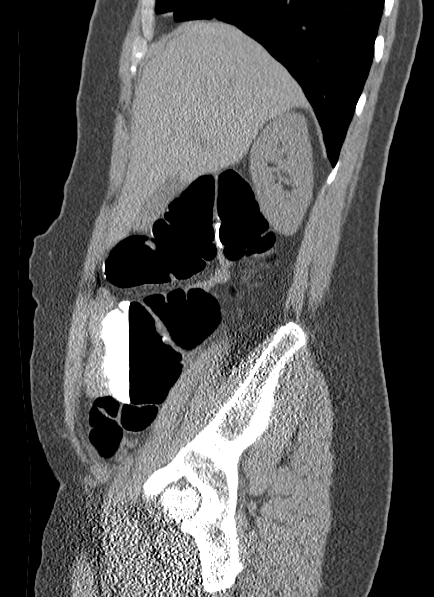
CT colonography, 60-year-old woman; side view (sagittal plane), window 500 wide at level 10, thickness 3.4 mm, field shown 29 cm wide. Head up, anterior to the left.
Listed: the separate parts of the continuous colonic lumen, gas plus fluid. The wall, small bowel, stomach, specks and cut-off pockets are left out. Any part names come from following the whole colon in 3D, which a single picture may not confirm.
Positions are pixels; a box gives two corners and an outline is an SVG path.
Position: prone, as the fluid layers on the anterior side.
The plane lies 7 cm right of the midline. The open lumen of the colon shows in 4 places.
Cecum at x1=102 y1=301 x2=180 y2=403: 4.5 cm wide, about 40% fluid, tagged (1070 HU), up to 20 mm deep, fluid at x1=102 y1=301 x2=131 y2=403. Transverse colon running into the right colic (hepatic) flexure at outline M203 177L213 180V257L200 255L204 265L187 277L178 278L170 270L168 280L114 284L106 272V261L114 250L137 236L144 237L141 246L156 253L155 223L163 221L170 227L166 214H175L171 203Z: 3.0 cm wide, no fluid. Ascending colon near the cecum at outline M178 290L183 293L185 301L189 300L190 291L200 290L215 301L218 309V321L213 328L201 340L189 346L175 340L167 324L145 300L160 296L163 303L168 305L169 293Z: 2.8 cm wide, gas only. Right colic (hepatic) flexure running into the ascending colon at outline M230 170L247 184L257 205V213L266 222L267 226L259 231L257 238L262 240L271 235L273 239L270 246L249 254L250 248L245 245L235 259L226 255L227 244L222 242L219 246L215 239V226L223 223L219 215V195L225 178L223 173Z: 2.6 cm wide, 5% of it is fluid, tagged (780 HU), up to 5 mm deep, fluid at x1=215 y1=223 x2=222 y2=246.